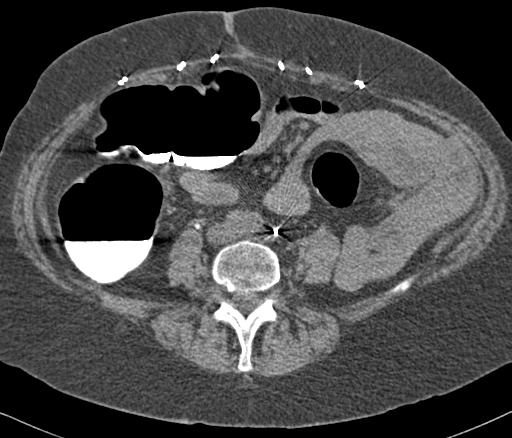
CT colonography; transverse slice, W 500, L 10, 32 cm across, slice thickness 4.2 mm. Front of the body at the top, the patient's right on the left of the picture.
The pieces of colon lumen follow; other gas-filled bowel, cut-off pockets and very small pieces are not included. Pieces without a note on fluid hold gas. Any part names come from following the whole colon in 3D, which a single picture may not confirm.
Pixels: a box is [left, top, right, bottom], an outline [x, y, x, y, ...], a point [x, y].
Position: supine (lying on the back), as the fluid layers on the posterior side.
Level: at the top of the iliac crests. 3 separate pieces of colon lumen.
Colonic loop, on the patient's right, at [60, 166, 160, 281]: 5.5 cm wide, 30% of it is fluid, tagged (930 HU), up to 28 mm deep, fluid at [65, 237, 151, 281]. Colonic loop, on the patient's right, at [99, 72, 258, 168]: 4.3 cm wide, about 10% fluid, tagged (1040 HU), up to 12 mm deep, fluid at [101, 149, 114, 154] and [140, 149, 235, 168]. Colonic loop, on the patient's left, at [313, 154, 356, 205]: 2.5 cm wide.
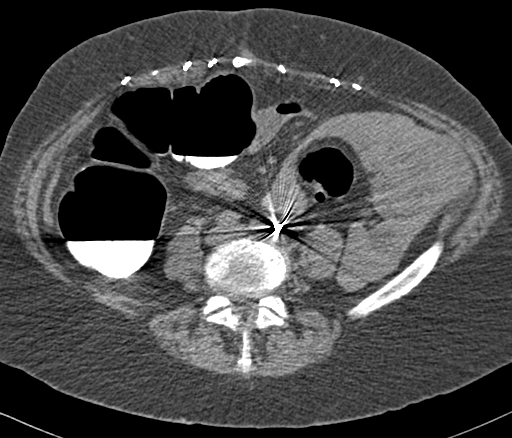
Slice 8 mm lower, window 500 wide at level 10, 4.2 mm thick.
Colon lumen: 4 pieces.
Colonic loop, on the patient's right, at [60, 168, 164, 277]: 5.7 cm wide, about 30% fluid, tagged (970 HU), up to 26 mm deep, fluid at [69, 237, 152, 277]. Colonic loop, on the patient's right, at outline [104, 130, 109, 130, 114, 133, 125, 145, 140, 155, 145, 163, 143, 165, 138, 165, 94, 156, 94, 152, 101, 146, 97, 141, 97, 138]: 1.5 cm wide. Colonic loop, on the patient's right, at [115, 76, 253, 167]: 4.5 cm wide, fluid fills about 5%, tagged bright, near 1080 HU, up to 9 mm deep, fluid at [173, 153, 236, 167]. Colonic loop, on the patient's left, at outline [325, 149, 336, 151, 345, 159, 350, 168, 350, 180, 342, 192, 333, 194, 325, 182, 319, 180, 313, 174, 307, 175, 305, 172, 305, 162]: 2.0 cm wide.
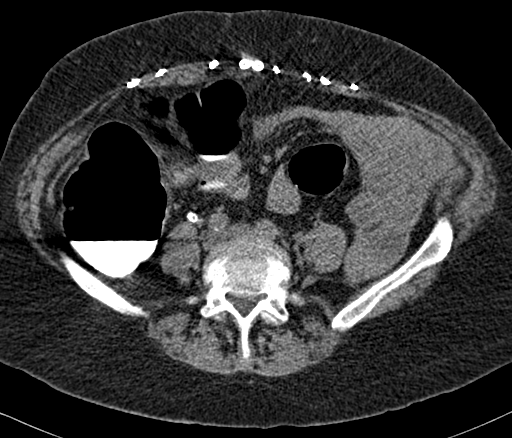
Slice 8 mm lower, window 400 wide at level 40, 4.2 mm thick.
3 separate pieces of colon lumen.
Colonic loop, on the patient's right, at [65, 124, 164, 276]: 5.5 cm wide, about 20% fluid, tagged bright, near 990 HU, up to 25 mm deep, fluid at [70, 237, 156, 276]. Colonic loop, near the midline, at outline [219, 83, 236, 85, 243, 100, 240, 110, 229, 119, 225, 127, 233, 135, 233, 141, 220, 152, 219, 157, 206, 158, 206, 152, 199, 144, 200, 129, 189, 117, 186, 107, 188, 100, 195, 98, 198, 109, 203, 112, 205, 107, 202, 92]: 2.3 cm wide, under 5% fluid, contrast-tagged, about 420 HU, up to 4 mm deep, fluid at [204, 153, 220, 158]. Colonic loop, on the patient's left, at [291, 146, 343, 192]: 2.7 cm wide.